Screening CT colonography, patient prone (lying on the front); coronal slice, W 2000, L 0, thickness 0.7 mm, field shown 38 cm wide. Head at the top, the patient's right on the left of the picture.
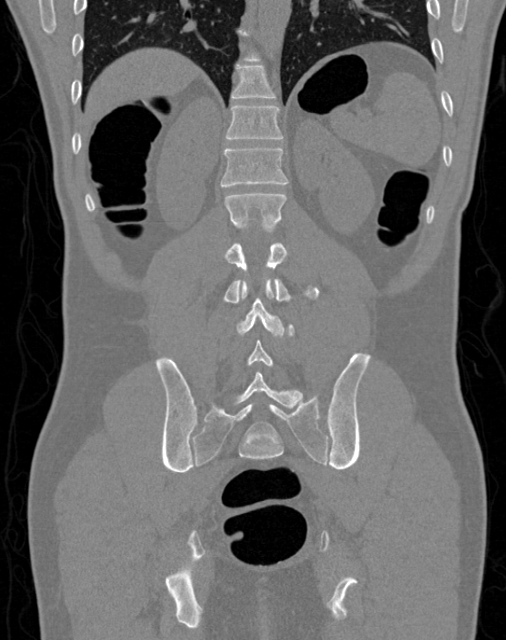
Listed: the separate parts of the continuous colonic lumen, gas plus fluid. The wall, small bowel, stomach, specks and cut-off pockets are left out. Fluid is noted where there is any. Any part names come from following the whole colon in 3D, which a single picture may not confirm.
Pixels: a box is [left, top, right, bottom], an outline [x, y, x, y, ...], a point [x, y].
The open lumen of the colon shows in 7 places.
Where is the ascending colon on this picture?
Right colic (hepatic) flexure running into the ascending colon, on the patient's right, [89, 106, 160, 206], 4.2 cm wide; on the patient's right, [106, 209, 145, 221], 0.8 cm wide; on the patient's right, [120, 225, 140, 236], 0.8 cm wide.
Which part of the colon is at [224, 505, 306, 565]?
Rectum, 4.0 cm wide.
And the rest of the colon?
Right colic (hepatic) flexure, on the patient's right, [154, 98, 169, 112], 0.8 cm wide.
Rectosigmoid region, near the midline, [222, 469, 299, 506], 2.4 cm wide.
Descending colon, on the patient's left, [378, 171, 427, 245], 2.9 cm wide.